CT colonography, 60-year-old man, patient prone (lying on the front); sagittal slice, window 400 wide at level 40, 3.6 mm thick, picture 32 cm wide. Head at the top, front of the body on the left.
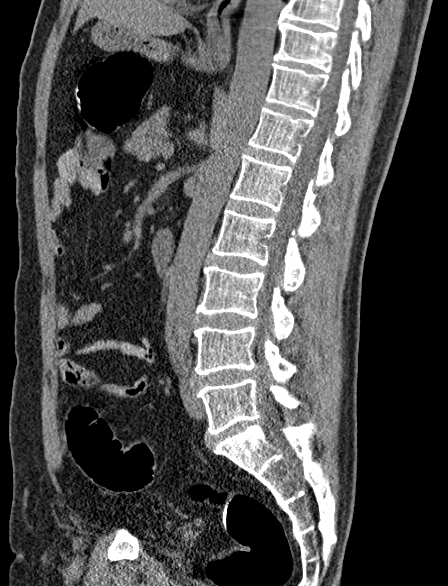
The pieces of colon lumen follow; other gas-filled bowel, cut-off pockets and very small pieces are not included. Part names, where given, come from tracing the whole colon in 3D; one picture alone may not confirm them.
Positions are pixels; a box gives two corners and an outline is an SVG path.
The plane lies in the midline. 3 separate pieces of colon lumen.
1. Loop of colon: outline M84 409L93 412L95 417L82 429L93 425L107 428L111 434L109 441L119 443L116 454L124 456L134 448H147L152 458H148L146 463L151 477L148 481L136 488L122 487L120 490L95 481L76 458L69 442V421L75 412Z; 2.7 cm wide; gas-filled, no fluid.
2. Loop of colon: x1=77 y1=54 x2=151 y2=129; 4.1 cm wide; no fluid.
3. Rectum: outline M238 497L261 506L279 525L289 552L290 569L284 581L277 585L224 584L209 573L210 567L224 564L239 553L252 551L248 543L238 540L228 530L229 505Z; 3.1 cm wide; gas, with bright residue at its wall.